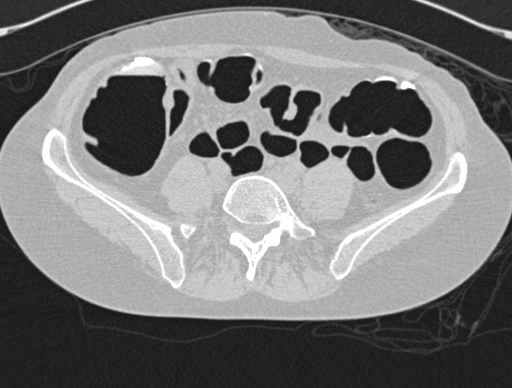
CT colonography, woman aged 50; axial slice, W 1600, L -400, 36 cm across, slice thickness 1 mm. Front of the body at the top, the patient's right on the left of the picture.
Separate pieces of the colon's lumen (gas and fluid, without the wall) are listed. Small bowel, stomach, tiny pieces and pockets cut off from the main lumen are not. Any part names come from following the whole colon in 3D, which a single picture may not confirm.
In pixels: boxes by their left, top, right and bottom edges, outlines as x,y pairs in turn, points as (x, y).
Position: prone (face down), as the fluid layers on the front side.
Height: about 3 cm below the top of the iliac crests. 4 separate pieces of colon lumen.
Cecum, on the patient's right, at (l=83, t=58, r=165, b=175): 5.1 cm wide, fluid fills about 10%, tagged (280 HU), up to 14 mm deep, fluid at (l=112, t=58, r=164, b=77). Transverse colon, near the midline, at (l=198, t=57, r=254, b=102): 2.6 cm wide, no fluid. Transverse colon, on the patient's left, at (l=329, t=81, r=430, b=136): 3.4 cm wide, a little fluid, contrast-tagged, about 1180 HU, up to 6 mm deep, fluid at (l=400, t=82, r=414, b=89). Sigmoid colon near the descending colon, on the patient's left, at (l=377, t=138, r=430, b=188): 3.2 cm wide, no fluid.